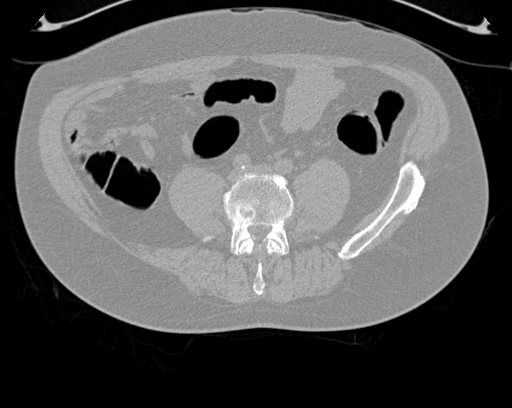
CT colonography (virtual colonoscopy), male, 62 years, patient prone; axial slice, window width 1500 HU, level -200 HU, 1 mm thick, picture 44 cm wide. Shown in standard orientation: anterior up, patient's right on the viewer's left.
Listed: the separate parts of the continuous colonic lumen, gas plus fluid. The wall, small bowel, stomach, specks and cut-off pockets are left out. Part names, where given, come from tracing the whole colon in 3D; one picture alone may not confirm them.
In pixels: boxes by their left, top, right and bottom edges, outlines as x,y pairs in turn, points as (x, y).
Height: about 1 cm below the top of the iliac crests. Colon lumen: 6 pieces.
| Part | Side | Place | Width | Content |
| --- | --- | --- | --- | --- |
| loop of colon | on the patient's right | outline (108,151,113,153,115,156,102,187,96,181,92,173,88,170,86,165,90,157,94,154,97,153,101,156,104,156,105,153) | 1.8 cm | filled with gas |
| loop of colon | on the patient's right | outline (122,157,127,159,139,174,141,170,146,172,149,170,157,180,158,193,148,206,131,205,106,192,114,169) | 2.8 cm | gas-filled, no fluid |
| loop of colon | on the patient's right | (l=193, t=116, r=238, b=157) | 2.9 cm | no fluid |
| loop of colon | near the midline | (l=204, t=79, r=275, b=105) | 1.9 cm | gas only |
| loop of colon | on the patient's left | (l=338, t=115, r=375, b=153) | 2.8 cm | filled with gas |
| loop of colon | on the patient's left | outline (388,91,399,95,402,100,402,106,391,122,387,138,385,140,375,111,379,104,381,95,384,92) | 2.0 cm | no fluid |